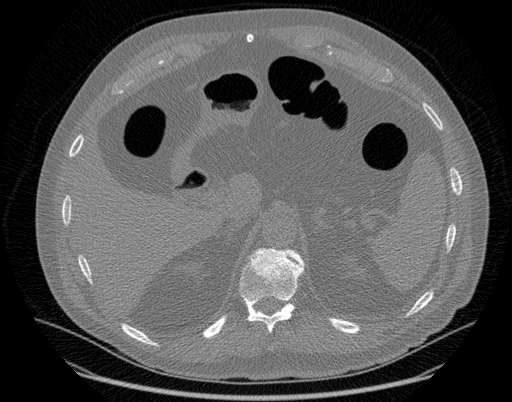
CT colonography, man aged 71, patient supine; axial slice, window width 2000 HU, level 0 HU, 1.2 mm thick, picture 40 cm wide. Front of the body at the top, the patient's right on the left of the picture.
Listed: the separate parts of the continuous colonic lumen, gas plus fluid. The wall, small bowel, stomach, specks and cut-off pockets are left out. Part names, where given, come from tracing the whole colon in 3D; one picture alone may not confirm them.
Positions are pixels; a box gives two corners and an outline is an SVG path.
The slice lies about 15 cm above the iliac crests. Colon lumen: 3 pieces.
| Part | Side | Place | Width | Content |
| --- | --- | --- | --- | --- |
| hepatic flexure | on the patient's right | x1=124 y1=106 x2=164 y2=156 | 2.9 cm | gas-filled, no fluid |
| transverse colon near the left colic (splenic) flexure | on the patient's left | outline M282 57L298 58L322 70L323 76L312 80L308 89L311 94L327 81L337 90V103H343L346 107L345 120L340 127L329 126L321 115L309 117L305 116L304 111L290 113L285 110L283 104L290 100L280 99L269 82L272 63Z | 3.2 cm | gas-filled, no fluid |
| left colic (splenic) flexure | on the patient's left | x1=362 y1=123 x2=406 y2=169 | 3.3 cm | gas only |